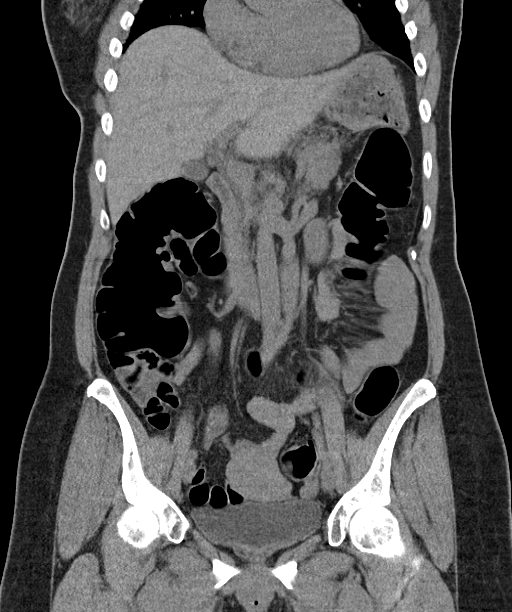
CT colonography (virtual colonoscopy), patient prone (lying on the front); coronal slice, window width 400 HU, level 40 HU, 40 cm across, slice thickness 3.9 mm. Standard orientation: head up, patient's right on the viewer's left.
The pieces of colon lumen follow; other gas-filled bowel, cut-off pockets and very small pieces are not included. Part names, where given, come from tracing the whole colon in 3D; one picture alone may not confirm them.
Boxes give (left top right bottom), outlines (x y x y ...) and points (x y), in pixels.
The open lumen of the colon shows in 6 places.
| Part | Side | Place | Width | Content |
| --- | --- | --- | --- | --- |
| stretch from the hepatic flexure to the cecum | on the patient's right | outline (179 179 182 185 187 181 194 184 192 194 201 194 214 213 213 221 192 236 170 227 161 235 162 244 153 250 156 256 168 255 159 264 165 273 177 275 180 289 168 298 170 303 156 303 152 310 161 319 181 318 185 340 172 355 163 355 148 344 112 349 108 343 129 335 118 329 101 336 99 317 109 312 98 308 97 299 102 290 116 288 107 284 104 277 117 260 117 226 126 213 137 222 139 216 132 206 156 186) | 4.0 cm | almost all gas |
| transverse colon running into the hepatic flexure | on the patient's right | (195 231 217 260) | 1.4 cm | gas only |
| transverse colon near the hepatic flexure | on the patient's right | (204 254 223 273) | 1.1 cm | no fluid |
| sigmoid colon | on the patient's left | outline (309 441 312 444 314 459 311 462 312 466 309 470 304 475 300 476 296 473 295 470 293 453 302 447 310 448 311 445) | 1.5 cm | filled with gas |
| splenic flexure running into the transverse colon | on the patient's left | outline (380 130 395 133 406 149 410 179 404 189 408 195 401 205 386 205 380 201 374 204 382 215 373 220 382 221 385 232 380 241 368 248 368 254 356 256 349 254 348 248 362 247 365 243 346 228 340 204 352 184 373 199 381 200 356 175 368 143) | 3.8 cm | filled with gas |
| junction of the sigmoid and descending colon | on the patient's left | outline (384 367 390 368 393 371 397 382 396 387 388 401 381 408 375 412 367 412 357 406 356 400 364 390 374 371) | 2.2 cm | gas-filled, no fluid |